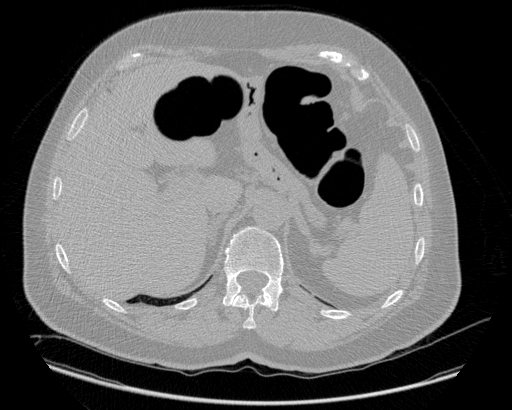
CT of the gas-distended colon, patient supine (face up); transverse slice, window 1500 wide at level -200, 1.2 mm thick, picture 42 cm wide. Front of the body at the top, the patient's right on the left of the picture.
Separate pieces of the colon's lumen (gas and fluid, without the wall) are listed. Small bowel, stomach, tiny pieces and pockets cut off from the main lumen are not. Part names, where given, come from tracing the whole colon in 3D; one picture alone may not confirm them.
Pixels: a box is [left, top, right, bottom], an outline [x, y, x, y, ...], a point [x, y].
The slice lies about 11 cm above the top of the iliac crests. 4 separate pieces of colon lumen.
Hepatic flexure, on the patient's right, at [154, 76, 241, 139]: 4.5 cm wide, filled with gas. Splenic flexure running into the transverse colon, on the patient's left, at outline [287, 66, 327, 77, 330, 89, 325, 95, 307, 94, 298, 103, 327, 103, 333, 122, 325, 130, 328, 133, 336, 128, 345, 139, 344, 146, 333, 150, 312, 177, 300, 172, 288, 158, 263, 114, 267, 79, 276, 69]: 4.1 cm wide, gas only. Splenic flexure, on the patient's left, at [318, 160, 363, 206]: 3.2 cm wide, gas only. Descending colon near the splenic flexure, on the patient's left, at [346, 149, 359, 161]: 0.8 cm wide, gas only.
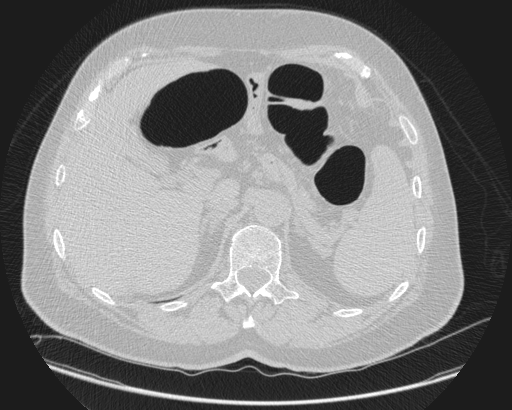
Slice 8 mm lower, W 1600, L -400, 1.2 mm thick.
4 separate pieces of colon lumen.
Hepatic flexure, on the patient's right, at [141, 69, 246, 146]: 5.4 cm wide, no fluid. Transverse colon, on the patient's left, at [268, 64, 322, 100]: 2.7 cm wide, gas-filled, no fluid. Splenic flexure running into the transverse colon, on the patient's left, at outline [270, 105, 284, 105, 298, 111, 311, 111, 320, 107, 325, 110, 326, 126, 322, 135, 330, 139, 315, 161, 309, 164, 303, 162, 287, 144, 286, 134, 274, 128, 268, 115]: 3.1 cm wide, gas-filled, no fluid. Descending colon near the splenic flexure, on the patient's left, at [315, 146, 364, 204]: 3.7 cm wide, no fluid.
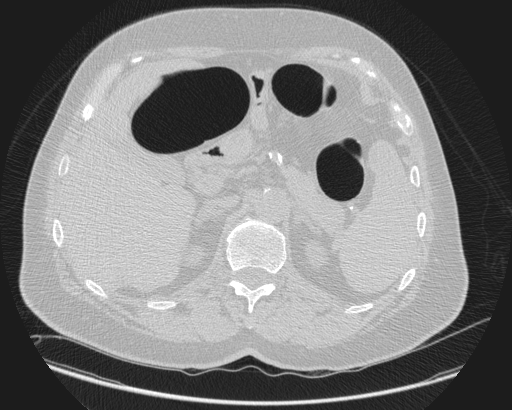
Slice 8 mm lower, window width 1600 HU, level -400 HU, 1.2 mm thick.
Colon lumen: 4 pieces.
Hepatic flexure, on the patient's right, at [132, 67, 248, 152]: 5.8 cm wide, no fluid. Transverse colon, on the patient's left, at [272, 65, 321, 116]: 3.8 cm wide, filled with gas. Descending colon near the splenic flexure, on the patient's left, at [317, 140, 362, 200]: 3.6 cm wide, filled with gas. Transverse colon, on the patient's left, at [327, 87, 335, 105]: 0.6 cm wide, gas-filled, no fluid.